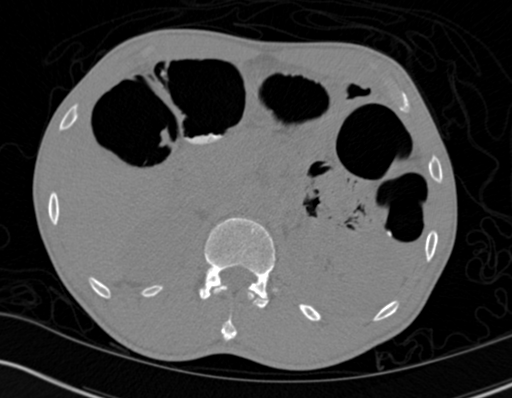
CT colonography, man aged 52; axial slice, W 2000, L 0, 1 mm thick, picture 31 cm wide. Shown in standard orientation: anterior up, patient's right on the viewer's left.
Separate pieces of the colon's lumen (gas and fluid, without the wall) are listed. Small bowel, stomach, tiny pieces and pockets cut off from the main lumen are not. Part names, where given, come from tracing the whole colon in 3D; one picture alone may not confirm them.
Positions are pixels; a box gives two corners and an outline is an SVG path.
The fluid lies against the posterior wall of the bowel, so the patient is supine.
Level: about 13 cm above the iliac crests. Colon lumen: 5 pieces.
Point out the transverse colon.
Transverse colon running into the hepatic flexure, near the midline, x1=168 y1=60 x2=244 y2=142, 4.0 cm wide, fluid fills about 5%, tagged bright, near 510 HU, up to 7 mm deep, fluid at x1=187 y1=132 x2=221 y2=142; on the patient's left, x1=261 y1=74 x2=328 y2=122, 2.8 cm wide, no fluid; on the patient's left, x1=337 y1=104 x2=411 y2=178, 3.8 cm wide, gas only.
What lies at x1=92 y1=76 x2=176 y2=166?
Ascending colon near the hepatic flexure, 4.2 cm wide, gas only.
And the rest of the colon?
Descending colon near the splenic flexure, on the patient's left, x1=377 y1=173 x2=426 y2=241, 2.1 cm wide, filled with gas.